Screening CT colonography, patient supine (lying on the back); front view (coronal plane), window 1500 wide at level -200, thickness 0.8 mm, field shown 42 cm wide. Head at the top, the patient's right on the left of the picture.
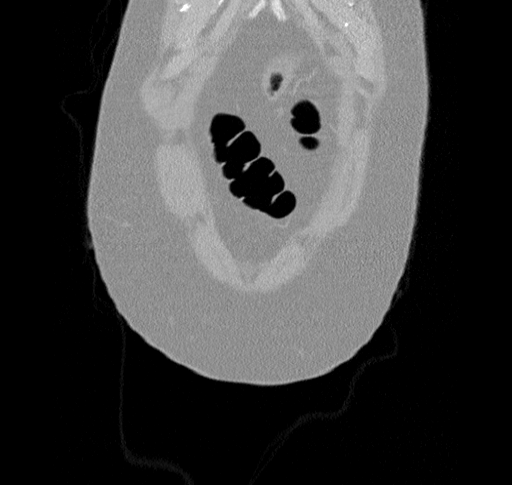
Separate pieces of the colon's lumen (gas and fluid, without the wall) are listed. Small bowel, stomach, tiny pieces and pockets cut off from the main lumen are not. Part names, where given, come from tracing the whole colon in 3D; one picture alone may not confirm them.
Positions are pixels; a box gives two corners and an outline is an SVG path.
3 separate pieces of colon lumen.
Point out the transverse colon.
Across the midline, outline M217 115L237 117L243 124V128L226 141V147L245 132H250L259 143L257 155L244 162L241 171L245 172L261 157L269 160L273 168L267 176L271 177L275 172L283 182L282 189L271 196L270 203L285 191L294 197V206L286 215L274 217L245 202L244 195L232 192L230 185L235 179L224 174L226 161L217 160L212 140L211 126Z, 2.5 cm wide, gas only; on the patient's left, x1=292 y1=101 x2=318 y2=133, 1.9 cm wide, gas only; on the patient's left, x1=301 y1=138 x2=316 y2=147, 0.8 cm wide, no fluid.